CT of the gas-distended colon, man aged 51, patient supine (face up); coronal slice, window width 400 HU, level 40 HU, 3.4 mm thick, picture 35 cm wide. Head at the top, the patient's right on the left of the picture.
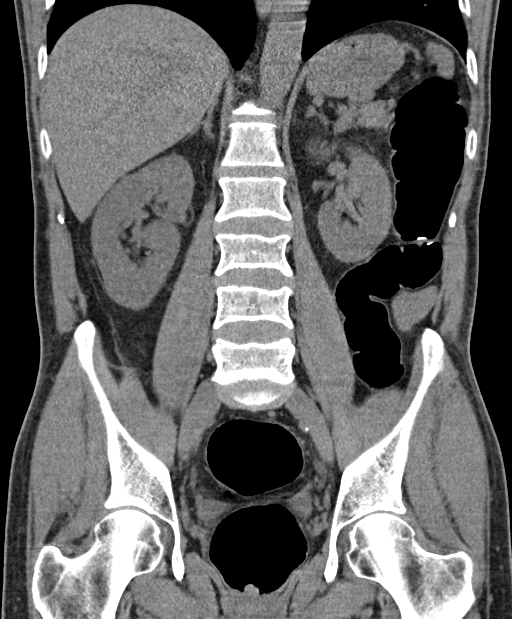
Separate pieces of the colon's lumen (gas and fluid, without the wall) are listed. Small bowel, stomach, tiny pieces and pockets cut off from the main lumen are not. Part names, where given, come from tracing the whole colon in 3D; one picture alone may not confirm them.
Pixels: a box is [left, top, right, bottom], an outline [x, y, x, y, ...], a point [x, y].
4 separate pieces of colon lumen.
Rectosigmoid region, near the midline, at [209, 422, 301, 492]: 4.7 cm wide, gas only. Rectum, near the midline, at [211, 506, 305, 591]: 5.1 cm wide, gas only. Descending colon near the sigmoid colon, on the patient's left, at outline [433, 243, 438, 244, 440, 260, 427, 280, 413, 287, 398, 280, 397, 288, 388, 296, 366, 295, 369, 302, 384, 309, 387, 326, 398, 342, 400, 368, 393, 380, 372, 383, 356, 368, 355, 357, 362, 350, 349, 343, 345, 326, 348, 317, 338, 302, 338, 287, 350, 271, 369, 263, 383, 250, 394, 247, 402, 256, 411, 245, 420, 249]: 2.8 cm wide, filled with gas. Descending colon near the left colic (splenic) flexure, on the patient's left, at [392, 83, 465, 239]: 4.1 cm wide, gas only.